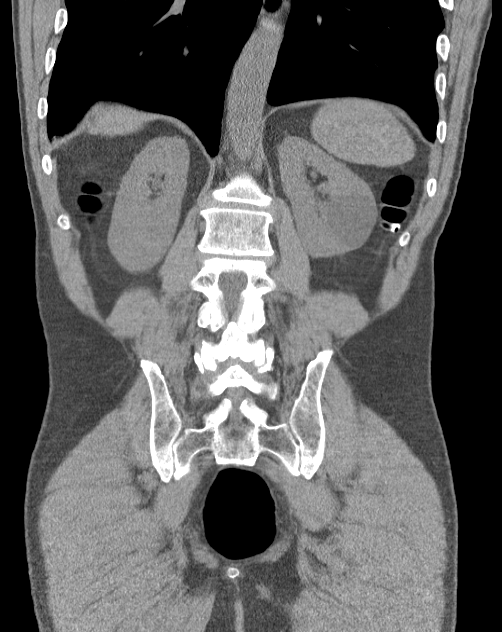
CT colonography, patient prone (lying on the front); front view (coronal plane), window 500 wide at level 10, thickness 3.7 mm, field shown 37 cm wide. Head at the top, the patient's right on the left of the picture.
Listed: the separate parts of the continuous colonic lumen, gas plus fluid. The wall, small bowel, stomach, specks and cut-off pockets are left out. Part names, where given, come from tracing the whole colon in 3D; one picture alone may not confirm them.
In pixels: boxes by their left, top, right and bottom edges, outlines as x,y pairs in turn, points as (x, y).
Colon lumen: 4 pieces.
Ascending colon near the right colic (hepatic) flexure, on the patient's right, at (l=82, t=196, r=94, b=207): 0.7 cm wide, no fluid. Rectum, near the midline, at (l=205, t=470, r=273, b=557): 5.0 cm wide, filled with gas. Descending colon, on the patient's left, at (l=384, t=178, r=410, b=204): 1.4 cm wide, gas only. Descending colon, on the patient's left, at (l=384, t=208, r=403, b=220): 0.9 cm wide, filled with gas.